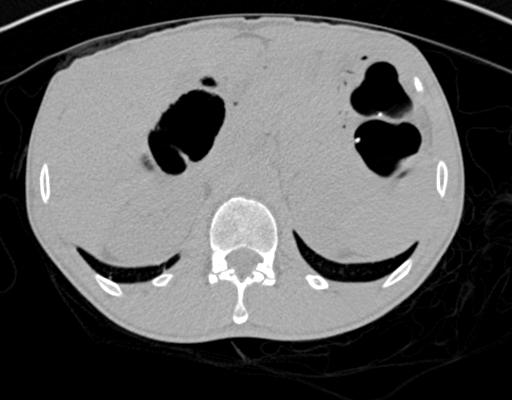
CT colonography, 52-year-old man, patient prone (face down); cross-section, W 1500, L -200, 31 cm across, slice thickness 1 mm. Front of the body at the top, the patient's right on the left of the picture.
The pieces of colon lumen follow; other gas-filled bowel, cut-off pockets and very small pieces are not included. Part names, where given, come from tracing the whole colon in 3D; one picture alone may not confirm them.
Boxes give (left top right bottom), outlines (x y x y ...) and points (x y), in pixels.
The slice lies about 12 cm above the iliac crests. The open lumen of the colon shows in 3 places.
Hepatic flexure, on the patient's right, at outline (191 91 202 91 221 99 224 109 222 122 211 146 201 158 193 160 176 147 184 169 170 173 163 170 154 157 149 136 160 129 159 122 171 105): 3.2 cm wide, filled with gas. Transverse colon near the left colic (splenic) flexure, on the patient's left, at (351 62 409 114): 2.4 cm wide, gas only. Descending colon, on the patient's left, at (355 120 420 175): 2.7 cm wide, gas-filled, no fluid.